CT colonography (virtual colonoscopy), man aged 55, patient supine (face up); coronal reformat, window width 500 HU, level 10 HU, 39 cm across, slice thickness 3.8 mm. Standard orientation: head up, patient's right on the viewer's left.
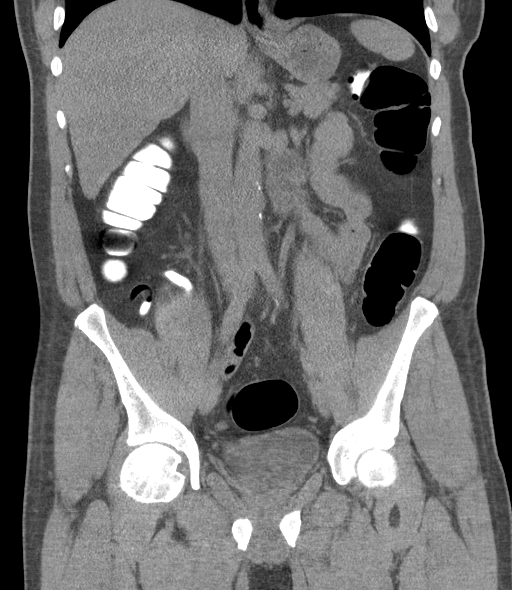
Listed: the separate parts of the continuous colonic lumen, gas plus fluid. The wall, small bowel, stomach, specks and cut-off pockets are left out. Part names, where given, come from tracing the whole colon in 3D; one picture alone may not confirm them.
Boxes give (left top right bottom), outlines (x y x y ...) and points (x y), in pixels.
Colon lumen: 7 pieces.
Ascending colon near the hepatic flexure, on the patient's right, at outline (151 145 160 148 169 159 168 166 154 165 168 175 164 190 157 191 160 199 153 205 150 216 139 219 136 228 128 231 134 241 128 253 110 254 103 246 105 231 126 229 108 223 105 218 104 212 116 212 107 205 110 195 126 167 138 161 134 156): 3.3 cm wide, filled with fluid, tagged bright, near 760 HU. Cecum-ascending junction, on the patient's right, at (104 260 124 280): 1.5 cm wide, fluid-filled, almost no gas, tagged bright, near 670 HU. Rectosigmoid region, near the midline, at (234 382 296 428): 3.3 cm wide, gas only. Splenic flexure, on the patient's left, at (362 67 426 107): 2.8 cm wide, filled with gas. Descending colon near the sigmoid colon, on the patient's left, at outline (390 235 412 237 419 251 417 262 410 271 413 275 410 282 406 284 400 281 398 284 401 294 398 303 394 305 394 314 383 323 376 324 373 319 368 320 364 310 365 300 370 298 365 287 366 276 369 269 375 266 374 259): 3.0 cm wide, a trace of fluid. Descending colon running into the splenic flexure, on the patient's left, at (375 107 429 151): 2.9 cm wide, gas only. Descending colon near the splenic flexure, on the patient's left, at outline (386 153 396 155 397 158 399 155 402 156 402 161 405 160 405 156 407 160 409 160 410 157 413 157 414 159 411 162 412 166 404 171 397 171 397 165 394 161 391 164 394 165 393 168 392 165 387 164 384 160 383 156): 0.9 cm wide, gas-filled, no fluid.